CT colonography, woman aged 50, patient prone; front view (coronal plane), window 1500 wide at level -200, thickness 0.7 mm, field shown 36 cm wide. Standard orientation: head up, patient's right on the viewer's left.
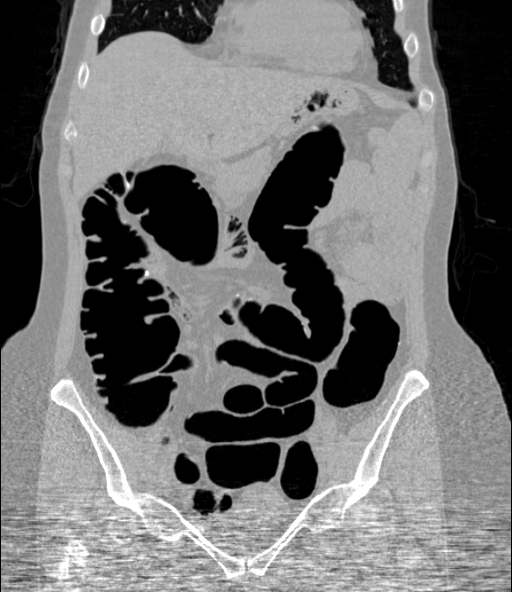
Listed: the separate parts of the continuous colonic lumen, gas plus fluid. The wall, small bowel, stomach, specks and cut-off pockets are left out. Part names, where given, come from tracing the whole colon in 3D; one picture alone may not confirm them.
In pixels: boxes by their left, top, right and bottom edges, outlines as x,y pairs in turn, points as (x, y).
Colon lumen: 8 pieces.
| Part | Side | Place | Width | Content |
| --- | --- | --- | --- | --- |
| stretch from the ascending colon to the cecum | on the patient's right | outline (100,189,114,199,122,225,145,246,146,254,123,268,142,269,135,282,152,279,162,289,146,299,162,299,168,306,166,312,144,315,143,322,170,316,179,332,160,367,126,382,160,376,175,384,165,408,145,425,124,424,107,408,109,396,99,392,106,387,98,385,107,376,95,372,92,363,104,354,86,349,86,340,98,334,81,328,81,313,90,309,82,304,85,292,114,291,104,288,112,277,96,284,86,278,89,263,108,258,88,258,88,240,102,238,82,228,88,198,108,204,95,193) | 3.9 cm | gas only |
| hepatic flexure | on the patient's right | (l=105, t=174, r=123, b=194) | 0.9 cm | no fluid |
| transverse colon running into the hepatic flexure | on the patient's right | (l=125, t=166, r=217, b=264) | 4.6 cm | gas only |
| colon | on the patient's right | (l=161, t=355, r=189, b=371) | 0.9 cm | filled with gas |
| sigmoid colon | near the midline | (l=206, t=443, r=279, b=488) | 3.0 cm | no fluid |
| transverse colon near the left colic (splenic) flexure | on the patient's left | outline (326,126,335,129,343,148,336,176,328,177,332,183,330,197,325,205,313,206,317,212,306,225,282,226,306,230,306,243,301,246,319,256,341,294,341,337,323,359,315,361,263,343,239,315,247,302,256,303,259,314,274,305,298,319,307,339,312,335,310,319,293,302,295,287,285,283,288,271,283,267,287,263,276,264,268,257,250,235,248,223,257,199,286,153,293,150,302,136) | 3.9 cm | no fluid |
| sigmoid colon | on the patient's left | (l=281, t=442, r=317, b=498) | 2.4 cm | gas-filled, no fluid |
| descending colon near the sigmoid colon | on the patient's left | outline (364,301,375,301,386,308,398,326,398,340,377,393,371,399,341,407,325,399,324,379,328,371,338,368,350,333,356,330,351,323,352,311) | 3.3 cm | gas only |